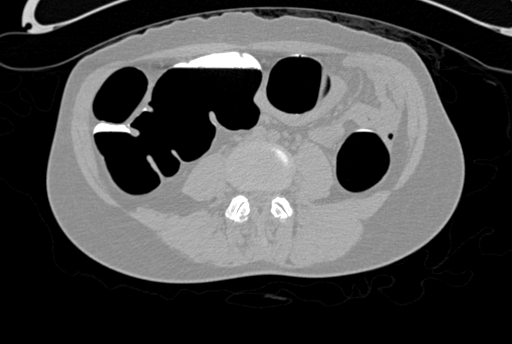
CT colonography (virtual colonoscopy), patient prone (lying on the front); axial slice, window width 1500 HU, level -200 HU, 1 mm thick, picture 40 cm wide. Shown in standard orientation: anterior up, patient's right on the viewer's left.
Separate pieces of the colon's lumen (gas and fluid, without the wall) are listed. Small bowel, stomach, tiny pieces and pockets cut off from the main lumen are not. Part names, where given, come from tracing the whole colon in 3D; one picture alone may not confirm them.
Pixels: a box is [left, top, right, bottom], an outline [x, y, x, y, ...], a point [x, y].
Level: about 1 cm above the iliac crests. Colon lumen: 3 pieces.
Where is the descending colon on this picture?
On the patient's left, [337, 132, 388, 191], 3.9 cm wide, gas-filled; some tagged residue lies along the wall.
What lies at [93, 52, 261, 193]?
Stretch from the transverse colon to the cecum, 4.7 cm wide, fluid fills about 10%, tagged (830 HU), up to 15 mm deep, fluid at [175, 52, 260, 70] and [94, 121, 128, 133].
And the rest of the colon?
Transverse colon, on the patient's left, [267, 57, 320, 112], 3.9 cm wide, gas only.